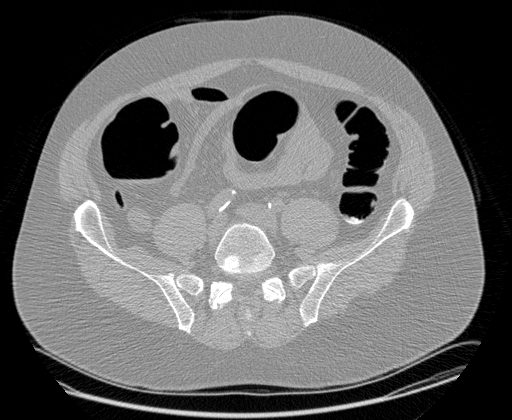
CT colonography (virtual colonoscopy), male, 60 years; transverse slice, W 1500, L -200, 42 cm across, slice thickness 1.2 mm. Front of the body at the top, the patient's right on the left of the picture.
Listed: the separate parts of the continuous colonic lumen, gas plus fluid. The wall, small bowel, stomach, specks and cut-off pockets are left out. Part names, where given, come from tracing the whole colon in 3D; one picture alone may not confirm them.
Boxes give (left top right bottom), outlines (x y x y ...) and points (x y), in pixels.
Position: supine (face up), as the fluid layers on the posterior side.
Level: about 4 cm below the top of the iliac crests. 5 separate pieces of colon lumen.
| Part | Side | Place | Width | Content |
| --- | --- | --- | --- | --- |
| cecum | on the patient's right | (102 98 177 187) | 5.4 cm | almost all gas |
| sigmoid colon | near the midline | (233 91 297 160) | 3.6 cm | filled with gas |
| sigmoid colon | on the patient's left | outline (345 101 352 102 355 105 355 107 341 121 337 115 336 108 341 102) | 1.2 cm | filled with gas |
| sigmoid-descending junction | on the patient's left | (340 193 375 223) | 2.3 cm | fluid fills about 15%, contrast-tagged, about 420 HU, up to 8 mm deep, fluid at (345 214 363 223) |
| sigmoid colon near the descending colon | on the patient's left | (343 107 388 185) | 2.6 cm | no fluid |